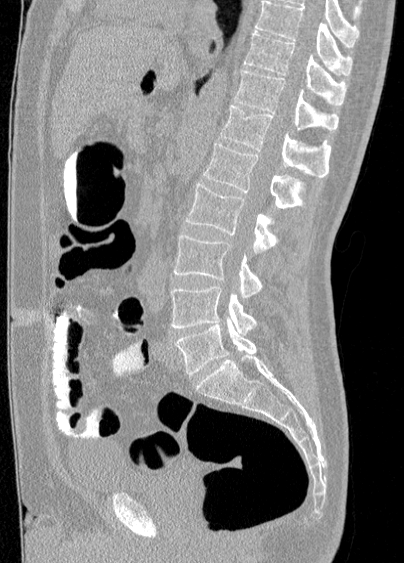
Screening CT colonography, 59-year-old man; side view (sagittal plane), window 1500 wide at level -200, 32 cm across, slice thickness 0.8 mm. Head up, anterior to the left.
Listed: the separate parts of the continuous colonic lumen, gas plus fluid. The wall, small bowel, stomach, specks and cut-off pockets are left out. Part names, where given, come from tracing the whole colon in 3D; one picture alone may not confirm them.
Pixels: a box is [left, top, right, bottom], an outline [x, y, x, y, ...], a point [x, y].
The fluid lies against the anterior wall of the bowel, so the patient is prone (lying on the front).
The plane lies in the midline. 4 separate pieces of colon lumen.
1. Transverse colon: [64, 142, 124, 225]; 4.4 cm wide; about 20% fluid, tagged bright, near 800 HU, up to 16 mm deep, fluid at [64, 149, 83, 220].
2. Sigmoid colon: outline [157, 432, 163, 432, 171, 436, 178, 446, 178, 452, 173, 455, 172, 453, 171, 455, 167, 455, 162, 447, 155, 443, 154, 446, 162, 465, 160, 467, 149, 467, 141, 449, 138, 452, 138, 457, 135, 462, 131, 457, 130, 452, 132, 443, 138, 439, 143, 440]; 1.2 cm wide; no fluid.
3. Upper rectum or lowest sigmoid colon: outline [172, 392, 192, 403, 188, 413, 176, 431, 164, 424, 160, 420, 158, 414, 159, 402, 163, 397]; 2.3 cm wide; gas-filled, no fluid.
4. Rectum near the sigmoid colon: [187, 404, 307, 529]; 5.2 cm wide; gas-filled, no fluid.